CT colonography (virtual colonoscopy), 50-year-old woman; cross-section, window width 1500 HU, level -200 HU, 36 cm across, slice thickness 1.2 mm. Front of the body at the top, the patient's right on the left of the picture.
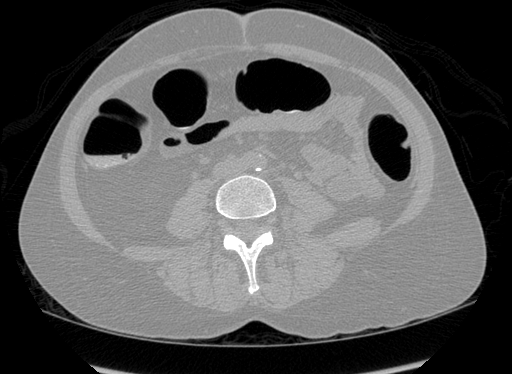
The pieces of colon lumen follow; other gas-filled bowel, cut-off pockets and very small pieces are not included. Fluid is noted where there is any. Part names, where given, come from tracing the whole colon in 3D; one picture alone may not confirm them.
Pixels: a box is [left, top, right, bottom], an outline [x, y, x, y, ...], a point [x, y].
Position: supine (face up), as the fluid layers on the back side.
Height: about 1 cm above the top of the iliac crests. The open lumen of the colon shows in 4 places.
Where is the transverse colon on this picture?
On the patient's right, [153, 69, 206, 126], 3.5 cm wide; near the midline, [236, 59, 329, 112], 3.5 cm wide.
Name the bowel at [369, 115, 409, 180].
Descending colon near the sigmoid colon, 2.4 cm wide.
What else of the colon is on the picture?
Cecum near the ascending colon, on the patient's right, [83, 99, 141, 168], 3.4 cm wide, fluid fills about 20%, not tagged, about 80 HU, up to 13 mm deep, fluid at [83, 151, 137, 168].